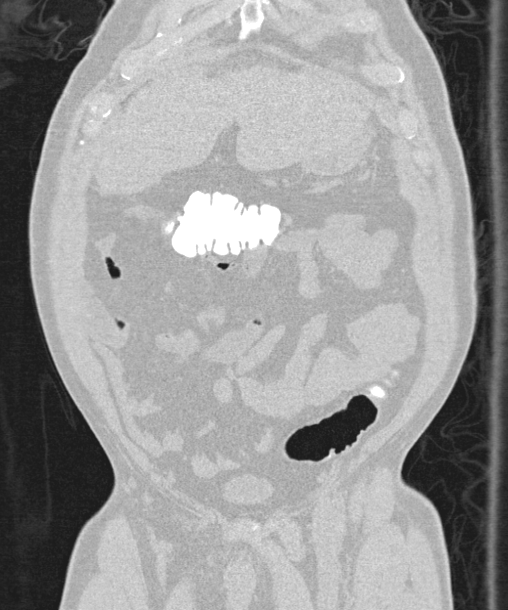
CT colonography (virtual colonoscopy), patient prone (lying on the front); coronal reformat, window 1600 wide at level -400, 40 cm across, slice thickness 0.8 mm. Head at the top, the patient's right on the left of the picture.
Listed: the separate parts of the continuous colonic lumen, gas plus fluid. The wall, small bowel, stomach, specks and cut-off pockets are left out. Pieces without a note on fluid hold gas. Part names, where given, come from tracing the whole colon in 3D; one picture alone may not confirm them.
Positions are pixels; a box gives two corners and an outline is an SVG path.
2 separate pieces of colon lumen.
Transverse colon, on the patient's right, at x1=165 y1=191 x2=283 y2=256: 4.1 cm wide, fluid-filled, almost no gas, contrast-tagged, about 610 HU. Sigmoid colon, on the patient's left, at outline M360 395L371 402L376 412L372 422L359 430L355 440L337 452L335 447H330L327 454L319 460H298L289 455L286 444L292 435L345 410L351 399Z: 2.6 cm wide.